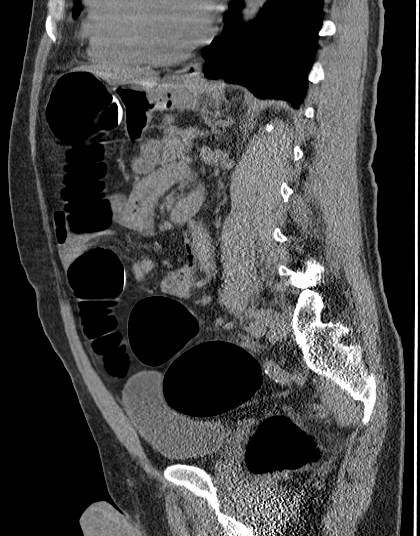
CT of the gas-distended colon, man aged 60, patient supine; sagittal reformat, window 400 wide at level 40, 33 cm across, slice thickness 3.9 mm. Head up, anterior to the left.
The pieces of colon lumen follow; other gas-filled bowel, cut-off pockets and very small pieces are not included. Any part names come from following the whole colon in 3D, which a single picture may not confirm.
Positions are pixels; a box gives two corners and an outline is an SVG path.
The plane lies 3 cm left of the midline. 8 separate pieces of colon lumen.
1. Transverse colon: outline M74 74L93 77L116 99L121 107L119 121L106 126L105 116L117 104L110 99L91 115L84 125L87 130L84 133L65 138L55 131L56 127L47 119L52 93L61 78Z; 3.6 cm wide; under 5% fluid, contrast-tagged, about 820 HU, up to 5 mm deep, fluid at x1=115 y1=105 x2=121 y2=121.
2. Transverse colon: x1=65 y1=146 x2=108 y2=228; 2.3 cm wide; gas-filled, no fluid.
3. Sigmoid colon: x1=68 y1=250 x2=122 y2=296; 3.5 cm wide; no fluid.
4. Sigmoid colon: x1=81 y1=302 x2=112 y2=335; 1.4 cm wide; filled with gas.
5. Sigmoid colon: x1=96 y1=335 x2=119 y2=351; 1.1 cm wide; no fluid.
6. Sigmoid colon: x1=129 y1=297 x2=196 y2=364; 4.5 cm wide; gas only.
7. Sigmoid colon near the rectum: x1=164 y1=342 x2=259 y2=415; 5.5 cm wide; gas only.
8. Rectum: x1=247 y1=419 x2=313 y2=470; 3.4 cm wide; gas-filled, no fluid.